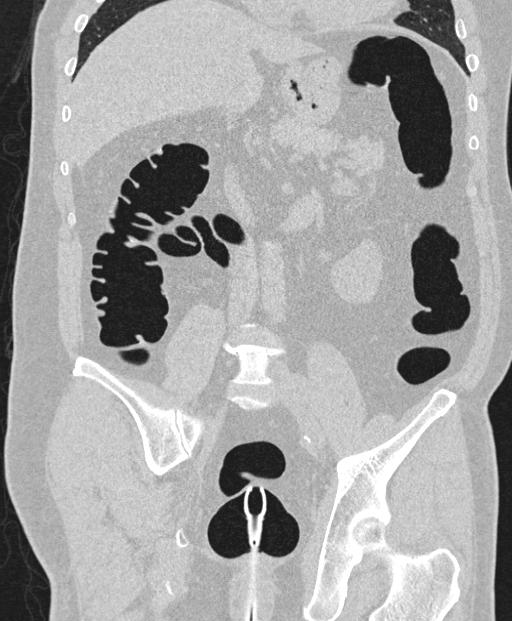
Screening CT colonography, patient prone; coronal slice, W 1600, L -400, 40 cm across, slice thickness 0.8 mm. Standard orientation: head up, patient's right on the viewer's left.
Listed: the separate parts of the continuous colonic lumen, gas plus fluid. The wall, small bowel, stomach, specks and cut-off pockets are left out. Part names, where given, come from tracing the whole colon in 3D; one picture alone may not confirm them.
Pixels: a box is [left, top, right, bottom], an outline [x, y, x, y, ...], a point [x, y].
The open lumen of the colon shows in 9 places.
1. Hepatic flexure running into the ascending colon, on the patient's right: outline [181, 143, 206, 152, 207, 162, 199, 164, 208, 172, 202, 191, 190, 206, 180, 206, 181, 213, 164, 210, 172, 218, 164, 223, 136, 211, 151, 224, 130, 223, 150, 232, 142, 240, 127, 234, 122, 243, 154, 252, 156, 258, 143, 263, 160, 268, 166, 326, 155, 341, 136, 333, 137, 342, 105, 344, 99, 318, 106, 312, 97, 305, 108, 297, 95, 300, 91, 291, 92, 281, 107, 281, 92, 273, 103, 267, 93, 263, 94, 254, 108, 253, 98, 241, 115, 232, 110, 220, 118, 199, 131, 203, 121, 192, 124, 181, 140, 187, 130, 176, 133, 168, 146, 159, 155, 169, 151, 157, 162, 155, 165, 144]; 4.4 cm wide; no fluid.
2. Cecum, on the patient's right: [122, 349, 147, 363]; 1.1 cm wide; gas only.
3. Rectum: [208, 493, 249, 557]; 3.0 cm wide; gas-filled; some tagged residue lies along the wall.
4. Upper rectum or lowest sigmoid colon, near the midline: outline [258, 442, 272, 444, 281, 452, 284, 459, 283, 470, 275, 478, 256, 476, 246, 470, 239, 471, 240, 477, 248, 483, 237, 492, 227, 495, 221, 489, 219, 482, 226, 455, 237, 446]; 2.7 cm wide; gas only.
5. Loop of colon, near the midline: [249, 487, 261, 499]; 0.5 cm wide; gas only.
6. Rectum, near the midline: outline [265, 490, 280, 502, 297, 525, 297, 541, 289, 552, 282, 555, 272, 555, 259, 550, 263, 521, 267, 510]; 2.8 cm wide; gas-filled; some tagged residue lies along the wall.
7. Descending colon running into the left colic (splenic) flexure, on the patient's left: outline [374, 37, 404, 37, 418, 44, 426, 52, 442, 88, 450, 117, 451, 153, 447, 171, 435, 186, 424, 187, 419, 181, 424, 174, 410, 170, 404, 160, 399, 141, 401, 123, 389, 97, 391, 77, 386, 74, 380, 85, 356, 83, 349, 76, 357, 45]; 4.2 cm wide; filled with gas.
8. Junction of the sigmoid and descending colon, on the patient's left: [398, 347, 449, 383]; 2.6 cm wide; no fluid.
9. Descending colon, on the patient's left: [411, 224, 469, 333]; 3.4 cm wide; gas-filled, no fluid.